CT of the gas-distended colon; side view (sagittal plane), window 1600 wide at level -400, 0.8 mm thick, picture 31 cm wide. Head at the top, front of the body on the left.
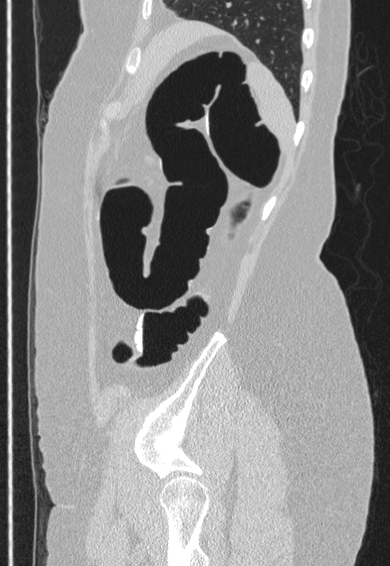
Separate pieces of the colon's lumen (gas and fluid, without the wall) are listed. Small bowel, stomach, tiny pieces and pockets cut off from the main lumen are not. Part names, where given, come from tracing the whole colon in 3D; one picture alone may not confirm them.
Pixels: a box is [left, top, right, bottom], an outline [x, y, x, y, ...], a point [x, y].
Position: prone, as the fluid layers on the front side.
The plane lies 10 cm left of the midline. 3 separate pieces of colon lumen.
Stretch from the descending colon to the transverse colon at outline [210, 52, 219, 59, 233, 52, 244, 65, 240, 83, 247, 85, 259, 117, 253, 125, 275, 137, 276, 166, 260, 187, 224, 163, 209, 118, 220, 83, 201, 104, 202, 116, 174, 124, 202, 135, 224, 174, 226, 197, 204, 230, 205, 252, 185, 292, 161, 308, 137, 308, 114, 289, 97, 214, 111, 190, 135, 187, 147, 196, 152, 208, 140, 232, 145, 237, 141, 273, 148, 277, 161, 243, 166, 193, 183, 185, 164, 173, 147, 132, 148, 105, 170, 74]: 4.2 cm wide, gas, with bright residue at its wall. Junction of the sigmoid and descending colon at [113, 344, 131, 361]: 1.3 cm wide, filled with gas. Descending colon near the sigmoid colon at outline [195, 298, 205, 303, 207, 311, 205, 315, 198, 316, 199, 324, 192, 332, 186, 331, 187, 339, 175, 345, 176, 350, 169, 354, 170, 358, 166, 361, 151, 365, 138, 363, 137, 360, 144, 354, 135, 341, 139, 317, 146, 313, 173, 313, 180, 307, 187, 307, 188, 302]: 3.3 cm wide, about 10% fluid, contrast-tagged, about 930 HU, up to 8 mm deep, fluid at [135, 314, 144, 350].